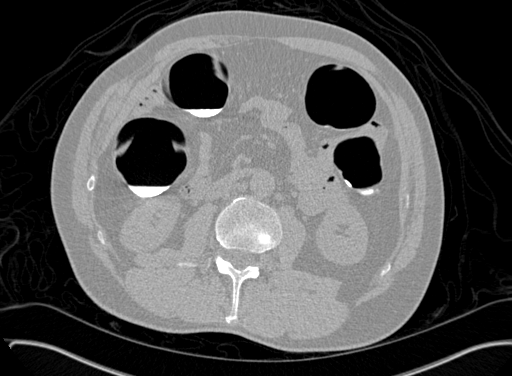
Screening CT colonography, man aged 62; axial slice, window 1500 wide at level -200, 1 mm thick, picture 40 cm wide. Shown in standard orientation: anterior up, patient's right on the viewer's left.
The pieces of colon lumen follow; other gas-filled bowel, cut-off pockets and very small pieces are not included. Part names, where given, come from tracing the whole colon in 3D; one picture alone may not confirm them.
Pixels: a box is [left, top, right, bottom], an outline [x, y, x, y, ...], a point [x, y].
Position: supine (lying on the back), as the fluid layers on the back side.
The slice lies about 7 cm above the top of the iliac crests. Colon lumen: 4 pieces.
1. Ascending colon, on the patient's right: [116, 118, 185, 196]; 4.3 cm wide; about 10% fluid, contrast-tagged, about 1900 HU, up to 10 mm deep, fluid at [129, 184, 168, 196].
2. Transverse colon, on the patient's right: [170, 54, 227, 117]; 3.7 cm wide; 10% of it is fluid, contrast-tagged, about 2160 HU, up to 8 mm deep, fluid at [186, 108, 220, 117].
3. Transverse colon, on the patient's left: [305, 65, 375, 128]; 4.5 cm wide; gas-filled, no fluid.
4. Descending colon, on the patient's left: [334, 137, 381, 194]; 3.1 cm wide; about 5% fluid, tagged bright, near 420 HU, up to 7 mm deep, fluid at [356, 186, 374, 194].
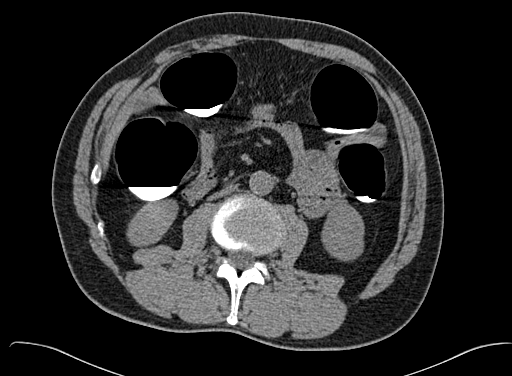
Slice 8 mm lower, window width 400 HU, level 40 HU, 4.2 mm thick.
The open lumen of the colon shows in 4 places.
1. Ascending colon, on the patient's right: [119, 119, 195, 199]; 4.7 cm wide; about 10% fluid, tagged bright, near 1210 HU, up to 12 mm deep, fluid at [129, 185, 175, 199].
2. Transverse colon, on the patient's right: [161, 54, 235, 116]; 4.0 cm wide; about 5% fluid, tagged (1800 HU), fluid at [183, 103, 220, 116].
3. Transverse colon, on the patient's left: [313, 65, 375, 132]; 4.0 cm wide; a little fluid, tagged (650 HU), up to 5 mm deep, fluid at [328, 126, 345, 132].
4. Descending colon, on the patient's left: [340, 145, 383, 202]; 2.9 cm wide; about 5% fluid, tagged bright, near 1040 HU, up to 7 mm deep, fluid at [357, 194, 375, 202].
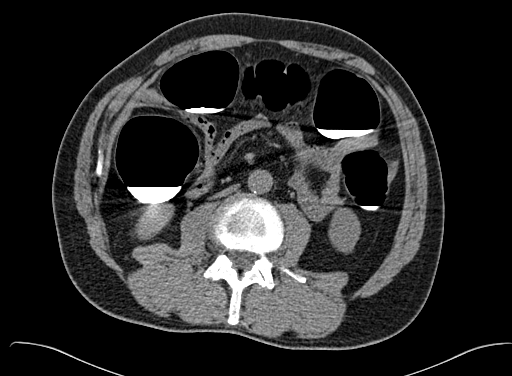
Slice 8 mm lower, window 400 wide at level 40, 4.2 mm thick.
The open lumen of the colon shows in 5 places.
1. Ascending colon, on the patient's right: [117, 117, 197, 202]; 5.8 cm wide; 15% of it is fluid, tagged bright, near 1560 HU, up to 14 mm deep, fluid at [128, 185, 179, 202].
2. Transverse colon, on the patient's right: [161, 52, 237, 112]; 4.5 cm wide; 5% of it is fluid, tagged bright, near 1270 HU, up to 5 mm deep, fluid at [190, 106, 220, 112].
3. Transverse colon, on the patient's left: [247, 62, 303, 106]; 2.3 cm wide; filled with gas.
4. Transverse colon, on the patient's left: [314, 72, 378, 138]; 4.3 cm wide; fluid fills about 10%, contrast-tagged, about 1420 HU, up to 9 mm deep, fluid at [319, 128, 371, 138].
5. Descending colon, on the patient's left: [344, 152, 386, 204]; 2.5 cm wide; gas, with bright residue at its wall.